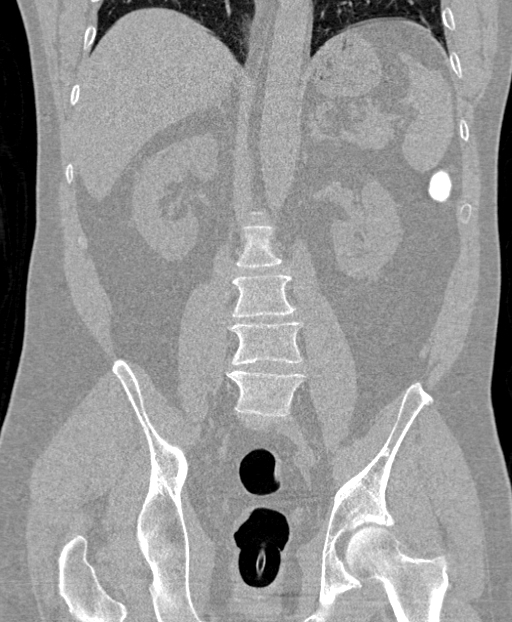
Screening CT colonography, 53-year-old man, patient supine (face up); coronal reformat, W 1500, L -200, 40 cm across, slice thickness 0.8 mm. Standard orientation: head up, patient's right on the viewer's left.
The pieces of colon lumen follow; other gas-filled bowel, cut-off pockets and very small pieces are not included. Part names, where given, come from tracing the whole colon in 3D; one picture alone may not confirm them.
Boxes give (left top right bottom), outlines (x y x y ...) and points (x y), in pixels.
3 separate pieces of colon lumen.
1. Rectum, near the midline: outline (262 508 283 515 288 534 282 549 277 547 279 564 276 574 269 583 257 586 248 584 242 577 239 568 241 548 234 535 255 509) (without the non-lumen island at outline (262 541 266 543 266 564 261 579 257 580 254 565 258 550 261 547 259 545)); 2.6 cm wide; no fluid.
2. Sigmoid colon near the rectum, near the midline: (240 450 277 494); 2.6 cm wide; gas-filled, no fluid.
3. Descending colon, on the patient's left: (430 170 449 201); 1.5 cm wide; filled with fluid, contrast-tagged, about 980 HU.